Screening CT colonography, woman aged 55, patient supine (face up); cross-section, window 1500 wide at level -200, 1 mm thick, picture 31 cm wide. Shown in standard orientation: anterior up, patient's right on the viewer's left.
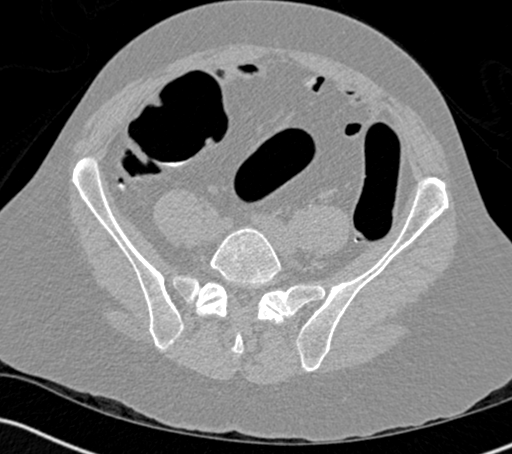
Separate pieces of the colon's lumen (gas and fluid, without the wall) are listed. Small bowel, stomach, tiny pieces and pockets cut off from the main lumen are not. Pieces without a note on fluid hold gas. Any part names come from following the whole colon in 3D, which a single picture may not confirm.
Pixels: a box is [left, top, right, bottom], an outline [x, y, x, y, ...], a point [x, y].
Level: about 4 cm below the iliac crests. Colon lumen: 4 pieces.
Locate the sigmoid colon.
Near the midline, outline [287, 129, 298, 129, 309, 135, 314, 149, 311, 159, 267, 194, 255, 200, 243, 199, 235, 188, 240, 167, 266, 141], 2.6 cm wide.
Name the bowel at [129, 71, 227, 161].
Cecum, 3.7 cm wide, gas-filled; some tagged residue lies along the wall.
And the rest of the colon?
Upper cecum or lowest ascending colon, on the patient's right, outline [127, 151, 130, 151, 131, 154, 142, 165, 146, 166, 149, 162, 151, 162, 157, 167, 159, 171, 142, 173, 136, 172, 133, 175, 131, 175, 123, 164, 124, 159, 128, 155, 126, 153], 0.9 cm wide.
Sigmoid-descending junction, on the patient's left, [354, 123, 399, 239], 2.2 cm wide.
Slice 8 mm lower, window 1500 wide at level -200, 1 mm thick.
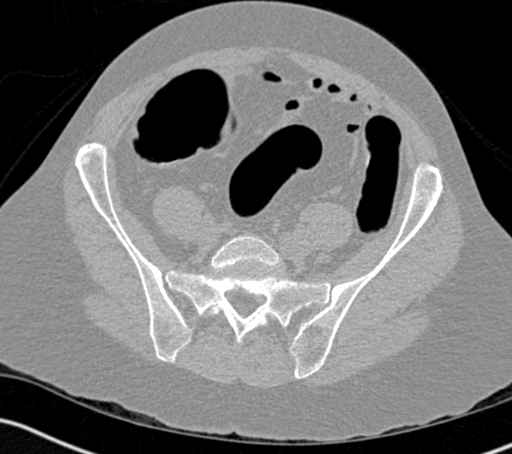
3 separate pieces of colon lumen.
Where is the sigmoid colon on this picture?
Near the midline, outline [293, 125, 303, 126, 317, 136, 321, 146, 318, 160, 308, 168, 296, 166, 260, 209, 241, 215, 233, 208, 230, 198, 234, 172, 274, 133], 2.7 cm wide; sigmoid colon near the descending colon, on the patient's left, [357, 116, 400, 231], 2.0 cm wide.
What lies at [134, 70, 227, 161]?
Cecum, 4.3 cm wide.
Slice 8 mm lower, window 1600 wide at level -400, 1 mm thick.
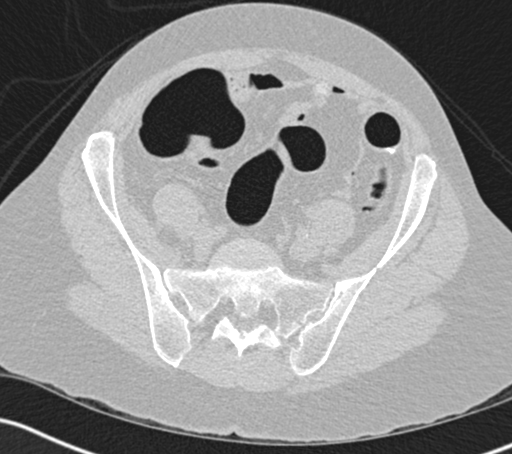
4 separate pieces of colon lumen.
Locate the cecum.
On the patient's right, [140, 69, 243, 156], 3.8 cm wide.
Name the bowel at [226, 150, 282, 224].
Sigmoid colon, 2.6 cm wide.
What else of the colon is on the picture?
Sigmoid colon, on the patient's left, [280, 126, 324, 170], 2.1 cm wide.
Sigmoid colon, on the patient's left, [365, 113, 399, 146], 1.9 cm wide.